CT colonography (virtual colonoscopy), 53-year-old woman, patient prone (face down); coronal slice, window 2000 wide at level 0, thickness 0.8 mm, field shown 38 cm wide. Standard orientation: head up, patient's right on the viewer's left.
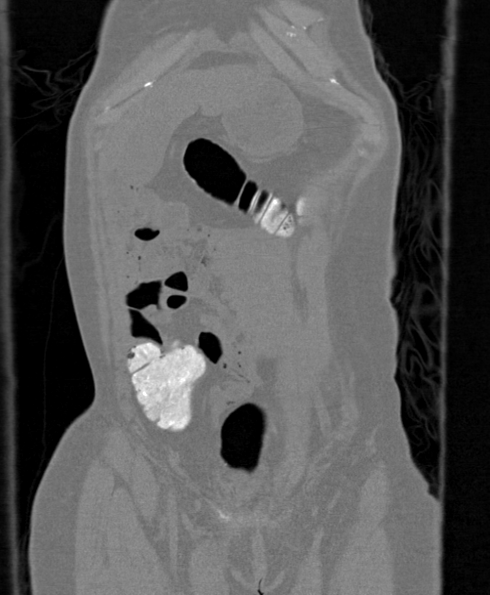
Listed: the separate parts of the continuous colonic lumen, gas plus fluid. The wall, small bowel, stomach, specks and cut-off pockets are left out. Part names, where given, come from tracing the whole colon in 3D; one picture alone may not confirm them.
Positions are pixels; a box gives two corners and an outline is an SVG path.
Colon lumen: 5 pieces.
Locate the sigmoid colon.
Near the midline, x1=221 y1=403 x2=263 y2=469, 3.1 cm wide, no fluid.
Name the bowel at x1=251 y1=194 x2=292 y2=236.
Transverse colon, 2.3 cm wide, about 85% fluid, contrast-tagged, about 430 HU, fluid at x1=251 y1=197 x2=292 y2=234.
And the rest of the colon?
Cecum, on the patient's right, x1=126 y1=343 x2=205 y2=428, 4.5 cm wide, fluid-filled, almost no gas, tagged (650 HU).
Transverse colon, near the midline, outline M201 138L220 147L244 174L239 191L230 203L207 192L186 169L184 157L187 147L191 142Z, 3.2 cm wide, gas-filled, no fluid.
Transverse colon, near the midline, outline M248 182L254 183L256 188L245 210L243 208H240L239 204L244 188Z, 0.9 cm wide, no fluid.